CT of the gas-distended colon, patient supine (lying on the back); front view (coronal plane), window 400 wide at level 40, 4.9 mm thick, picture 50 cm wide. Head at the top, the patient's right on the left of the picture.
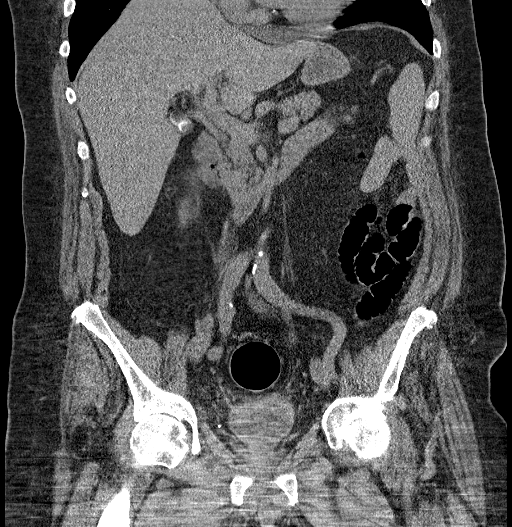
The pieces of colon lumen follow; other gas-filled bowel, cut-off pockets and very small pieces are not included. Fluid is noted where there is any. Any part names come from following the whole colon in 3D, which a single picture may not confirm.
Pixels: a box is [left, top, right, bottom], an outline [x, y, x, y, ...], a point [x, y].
Colon lumen: 3 pieces.
1. Colonic loop, on the patient's right: [179, 199, 198, 215]; 1.2 cm wide; filled with fluid, not tagged, about 20 HU.
2. Colonic loop, on the patient's right: [185, 165, 215, 186]; 1.7 cm wide; filled with fluid, untagged (20 HU).
3. Colonic loop, near the midline: [232, 343, 279, 387]; 4.3 cm wide.